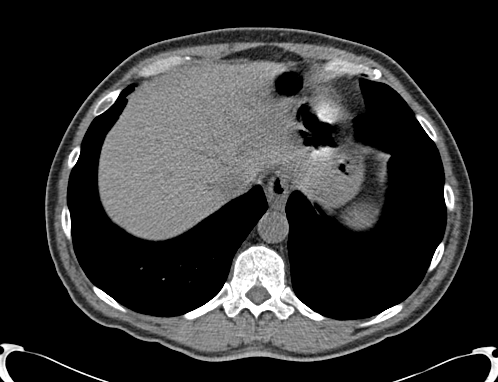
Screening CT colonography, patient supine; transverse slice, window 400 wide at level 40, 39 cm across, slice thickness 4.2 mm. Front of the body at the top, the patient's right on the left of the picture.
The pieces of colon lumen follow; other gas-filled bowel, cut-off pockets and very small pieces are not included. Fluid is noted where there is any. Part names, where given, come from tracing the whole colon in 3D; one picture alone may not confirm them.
Pixels: a box is [left, top, right, bottom], an outline [x, y, x, y, ...], a point [x, y].
Height: about 18 cm above the iliac crests. One piece of colon lumen.
1. Colonic loop, on the patient's left: [284, 77, 295, 89]; 0.9 cm wide.
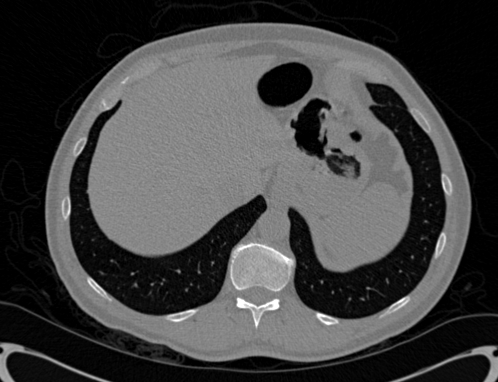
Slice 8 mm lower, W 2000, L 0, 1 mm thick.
The open lumen of the colon shows in one place.
1. Colonic loop, near the midline: [258, 63, 311, 105]; 3.0 cm wide.
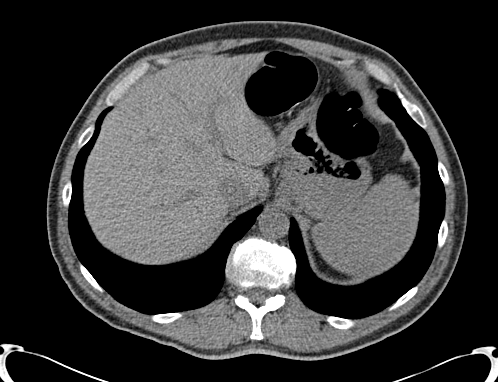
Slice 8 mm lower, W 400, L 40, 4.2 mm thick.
Colon lumen: 2 pieces.
1. Colonic loop, near the midline: [247, 53, 315, 113]; 3.3 cm wide.
2. Colonic loop, on the patient's left: [319, 95, 376, 154]; 2.6 cm wide.